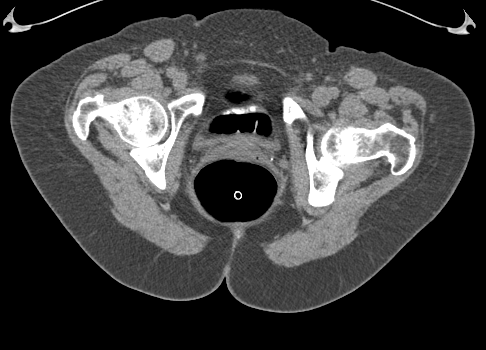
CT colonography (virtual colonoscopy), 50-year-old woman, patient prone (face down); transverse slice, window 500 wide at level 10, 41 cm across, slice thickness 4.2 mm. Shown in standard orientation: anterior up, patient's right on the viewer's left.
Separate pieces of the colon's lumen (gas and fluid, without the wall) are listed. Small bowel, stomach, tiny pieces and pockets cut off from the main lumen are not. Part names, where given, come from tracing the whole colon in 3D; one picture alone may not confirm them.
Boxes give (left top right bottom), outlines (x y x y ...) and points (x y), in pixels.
Level: about 16 cm below the iliac crests. One piece of colon lumen.
Rectum, near the midline, at (195 161 275 219): 4.8 cm wide, no fluid.